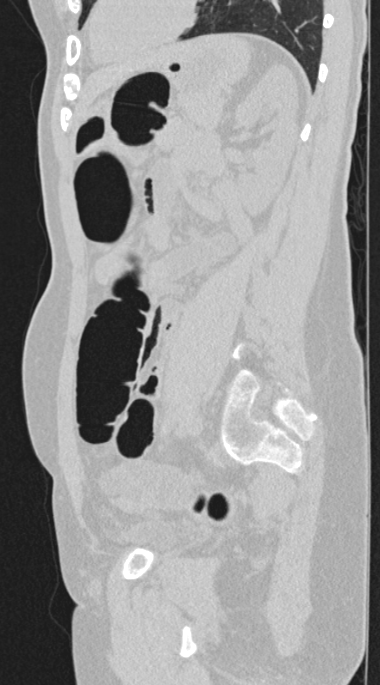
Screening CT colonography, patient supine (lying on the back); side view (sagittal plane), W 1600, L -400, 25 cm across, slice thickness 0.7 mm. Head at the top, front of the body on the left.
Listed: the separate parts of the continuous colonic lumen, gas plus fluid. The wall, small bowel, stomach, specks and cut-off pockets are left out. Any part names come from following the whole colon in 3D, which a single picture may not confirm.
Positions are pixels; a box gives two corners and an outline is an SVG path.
The plane lies 5 cm left of the midline. Colon lumen: 5 pieces.
Transverse colon at x1=74 y1=153 x2=130 y2=241: 3.6 cm wide, gas-filled, no fluid. Transverse colon at outline M132 273L137 280L136 289L149 304L146 310L138 309L144 324L136 327L141 343L134 379L122 384L128 387L123 409L113 421L104 424L112 426L108 439L90 442L80 434L77 419L81 339L101 304L110 299L122 300L114 294V286Z: 3.9 cm wide, no fluid. Splenic flexure running into the transverse colon at x1=112 y1=73 x2=168 y2=144: 2.6 cm wide, gas only. Sigmoid colon at x1=117 y1=399 x2=152 y2=456: 2.0 cm wide, gas only. Sigmoid colon at x1=208 y1=495 x2=226 y2=519: 1.2 cm wide, no fluid.